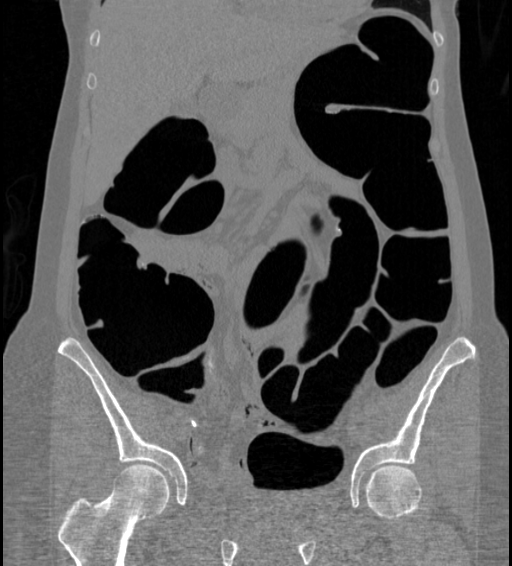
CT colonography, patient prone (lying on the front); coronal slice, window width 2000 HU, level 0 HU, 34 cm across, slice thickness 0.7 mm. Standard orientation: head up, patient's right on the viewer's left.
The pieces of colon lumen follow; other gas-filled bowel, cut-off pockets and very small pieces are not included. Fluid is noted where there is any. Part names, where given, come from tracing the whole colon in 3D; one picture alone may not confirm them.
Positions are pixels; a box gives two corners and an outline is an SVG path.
Colon lumen: 12 pieces.
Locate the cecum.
On the patient's right, outline M201 355L200 364L203 380L201 385L182 390L185 394L193 395L190 400L182 401L170 397L168 394L159 391H148L141 387L140 376L151 371L180 367Z, 1.9 cm wide.
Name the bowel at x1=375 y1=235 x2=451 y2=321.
Transverse colon, 3.6 cm wide.
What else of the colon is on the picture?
Ascending colon near the cecum, on the patient's right, outline M97 218H105L123 235L120 240L137 253L135 266L140 271H146L153 263L165 272L166 285L170 274H178L193 280L204 291L211 301L213 319L203 342L132 375L118 372L106 359L88 335V330L103 328V319L99 317L87 325L79 303L78 269L90 256H78L80 230Z, 5.7 cm wide.
Transverse colon running into the hepatic flexure, on the patient's right, outline M168 117L201 123L212 147L214 165L201 177L190 173L158 211L154 226L143 227L108 211L104 207L105 196L115 185L114 179L128 155L151 129Z, 4.0 cm wide.
Transverse colon, on the patient's right, outline M213 180L221 185L223 198L218 213L206 227L195 232L179 234L165 232L160 228V224L183 193L201 183Z, 2.7 cm wide.
Sigmoid colon, near the midline, outline M286 242H296L303 247L302 271L291 296L276 318L264 325H250L244 309L256 269L267 254Z, 2.9 cm wide.
Sigmoid colon, near the midline, x1=248 y1=432 x2=342 y2=489, 3.7 cm wide.
Transverse colon, near the midline, x1=259 y1=349 x2=282 y2=376, 1.2 cm wide.
Transverse colon, on the patient's left, outline M372 307L387 320L388 334L378 342L374 359L353 384L331 423L303 432L270 411L261 394L266 381L283 367L296 368L298 374L289 400L295 402L306 370L327 355L338 358L339 346L353 327L371 331L364 320Z, 3.2 cm wide.
Splenic flexure running into the transverse colon, on the patient's left, outline M381 17L408 21L430 45L432 62L426 83V105L416 111L328 102L324 112L333 115L342 110L368 109L424 117L430 127L426 144L430 157L426 162L433 164L441 186L446 227L387 226L364 194L363 185L371 171L357 178L324 162L308 145L297 124L295 91L302 72L316 58L344 45H356L377 62L379 56L361 41L359 32L366 21Z, 4.8 cm wide.
Sigmoid colon, on the patient's left, outline M332 197L361 205L370 218L377 239L376 268L367 298L354 307L337 340L302 362L299 354L310 337L312 294L317 282L328 277L332 244L343 234L339 226L341 217L330 207Z, 3.1 cm wide.
Sigmoid-descending junction, on the patient's left, outline M424 326L434 327L436 336L421 360L399 381L387 386L379 385L376 380V370L385 349L407 332Z, 2.2 cm wide.